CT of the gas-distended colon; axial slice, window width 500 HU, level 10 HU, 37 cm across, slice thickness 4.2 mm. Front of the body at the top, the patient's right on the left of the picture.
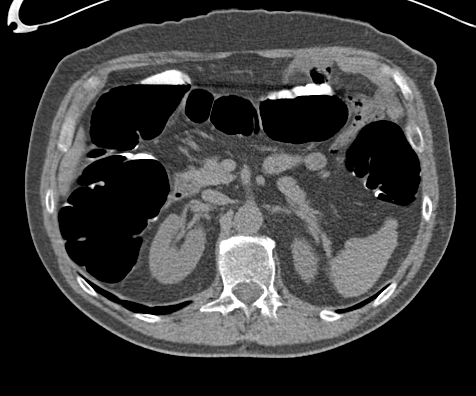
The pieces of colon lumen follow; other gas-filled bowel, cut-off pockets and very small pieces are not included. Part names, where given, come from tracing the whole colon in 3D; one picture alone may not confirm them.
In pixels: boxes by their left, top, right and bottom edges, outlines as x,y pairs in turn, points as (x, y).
Patient prone (face down): fluid settles along the front wall.
Height: about 11 cm above the top of the iliac crests. The open lumen of the colon shows in 6 places.
Colon, on the patient's right, at outline (122,153,152,156,163,168,168,190,157,213,144,219,145,225,139,232,128,234,139,241,134,262,120,279,109,281,94,275,70,255,67,243,83,243,90,237,65,237,59,215,64,208,75,207,68,200,77,190,93,191,106,185,101,178,84,180,84,171,89,166): 4.8 cm wide, under 5% fluid, tagged (510 HU), up to 7 mm deep, fluid at (l=122, t=153, r=153, b=161). Colon, on the patient's right, at outline (172,70,184,76,183,91,157,134,146,138,136,128,136,143,130,148,94,142,93,114,105,94,116,88,137,86,140,80): 3.7 cm wide, fluid fills about 10%, contrast-tagged, about 270 HU, up to 14 mm deep, fluid at (l=138, t=70, r=185, b=87). Colon, on the patient's right, at (l=186, t=91, r=211, b=121): 1.8 cm wide, filled with gas. Colon, near the midline, at (l=211, t=97, r=252, b=133): 2.7 cm wide, filled with gas. Colon, on the patient's left, at (l=260, t=84, r=346, b=141): 4.2 cm wide, about 15% fluid, tagged (630 HU), up to 13 mm deep, fluid at (l=268, t=84, r=332, b=100). Colon, on the patient's left, at outline (382,121,398,127,417,160,416,187,411,199,403,202,380,198,379,193,390,196,382,189,382,182,373,187,367,185,373,160,370,154,362,175,356,172,358,167,348,157,360,133,367,126): 3.5 cm wide, gas-filled; some tagged residue lies along the wall.